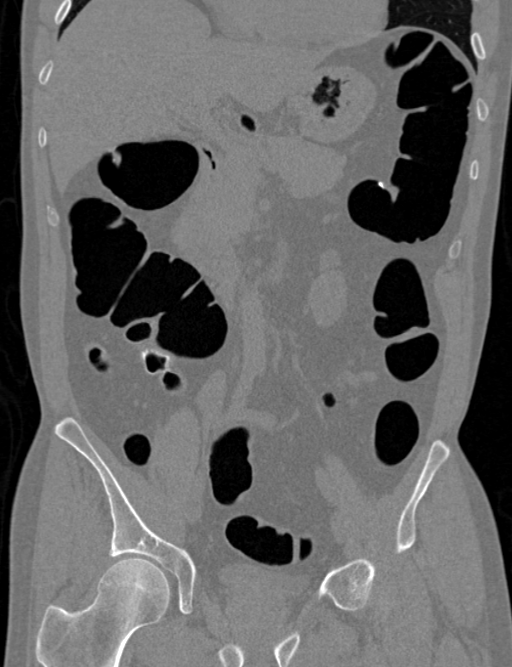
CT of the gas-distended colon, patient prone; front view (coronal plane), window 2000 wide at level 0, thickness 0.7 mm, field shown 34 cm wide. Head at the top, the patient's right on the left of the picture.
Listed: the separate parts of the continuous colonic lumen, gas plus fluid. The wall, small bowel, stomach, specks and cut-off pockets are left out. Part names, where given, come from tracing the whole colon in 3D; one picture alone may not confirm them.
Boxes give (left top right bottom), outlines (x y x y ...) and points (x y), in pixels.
11 separate pieces of colon lumen.
1. Ascending colon, on the patient's right: (70 198 145 316); 3.9 cm wide; no fluid.
2. Transverse colon running into the hepatic flexure, on the patient's right: (99 141 197 209); 4.2 cm wide; gas only.
3. Cecum near the ascending colon, on the patient's right: outline (153 253 168 255 170 264 175 259 186 262 198 273 197 280 181 294 181 300 203 282 213 298 206 306 217 305 222 311 226 331 221 345 212 354 189 356 163 348 157 338 164 310 135 317 123 326 111 320 118 301); 3.6 cm wide; gas only.
4. Sigmoid colon near the rectum, near the midline: (210 429 250 503); 2.6 cm wide; gas-filled, no fluid.
5. Sigmoid colon, near the midline: (226 516 291 564); 2.2 cm wide; gas-filled, no fluid.
6. Sigmoid colon, on the patient's left: (301 539 310 558); 0.6 cm wide; filled with gas.
7. Splenic flexure running into the transverse colon, on the patient's left: outline (439 41 467 75 450 90 456 92 467 84 471 87 465 141 443 224 423 240 417 236 412 242 394 241 356 223 350 214 349 197 359 183 369 180 386 191 392 203 396 201 400 188 391 180 396 162 399 158 413 158 400 150 403 126 409 114 425 112 429 107 400 107 400 81 408 70 425 60); 3.8 cm wide; no fluid.
8. Descending colon, on the patient's left: (374 259 428 337); 3.0 cm wide; no fluid.
9. Junction of the sigmoid and descending colon, on the patient's left: (376 401 417 464); 2.7 cm wide; gas only.
10. Splenic flexure, on the patient's left: outline (414 32 429 34 432 38 425 48 409 61 397 66 390 65 386 59 386 52 389 47 392 45 392 50 396 51 403 36); 1.5 cm wide; gas only.
11. Descending colon, on the patient's left: (386 333 437 379); 2.4 cm wide; no fluid.